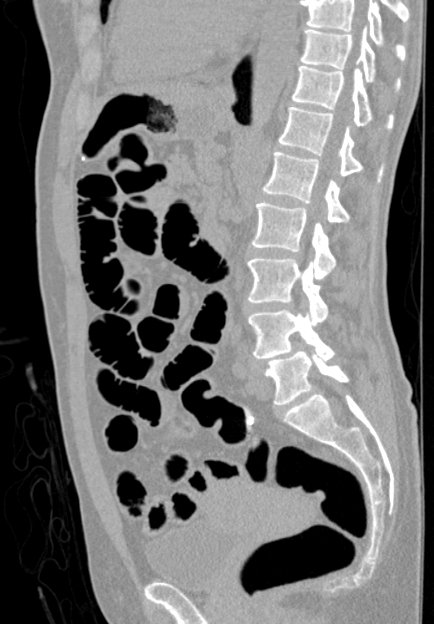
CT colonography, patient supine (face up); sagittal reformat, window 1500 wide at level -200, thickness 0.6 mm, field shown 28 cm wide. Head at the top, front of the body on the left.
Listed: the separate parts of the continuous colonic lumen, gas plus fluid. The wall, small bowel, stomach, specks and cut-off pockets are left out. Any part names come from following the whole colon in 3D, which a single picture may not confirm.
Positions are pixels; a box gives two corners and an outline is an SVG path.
The plane lies 1 cm left of the midline. 4 separate pieces of colon lumen.
1. Loop of colon: outline M128 135L136 136L146 149V157L142 163L145 167L160 164L165 169L164 177H161L160 180L156 178L152 185L144 190L125 192L116 178L117 174L123 171L140 172L142 170L140 164L132 158L121 155L122 139Z; 1.3 cm wide; gas-filled, no fluid.
2. Loop of colon: outline M198 380L207 381L209 386V389L201 394L203 399L222 397L230 404L249 411L252 424L243 432L242 439L234 442L226 441L219 434L223 425L220 416L213 421L212 425L205 426L183 404V391Z; 1.8 cm wide; about 5% fluid, tagged bright, near 450 HU, up to 7 mm deep, fluid at x1=242 y1=409 x2=252 y2=430.
3. Loop of colon: outline M314 526L332 529L351 542L353 556L346 566L314 577L257 588L251 593L246 591L242 572L260 547L296 536Z; 3.0 cm wide; gas-filled, no fluid.
4. Loop of colon: outline M284 447L296 448L349 472L355 478L365 509V528L361 536L353 535L326 515L321 505L326 493L321 488L306 491L300 484L288 487L277 481L278 453Z; 2.5 cm wide; gas only.